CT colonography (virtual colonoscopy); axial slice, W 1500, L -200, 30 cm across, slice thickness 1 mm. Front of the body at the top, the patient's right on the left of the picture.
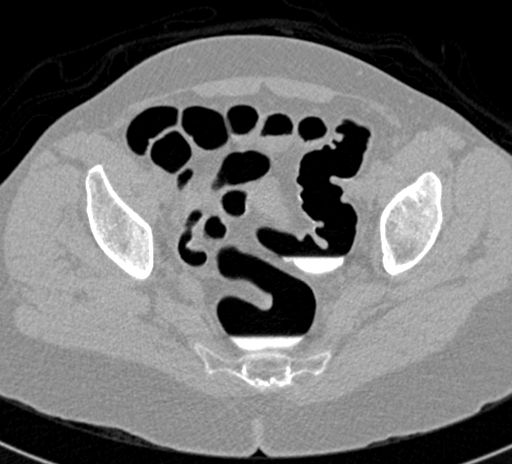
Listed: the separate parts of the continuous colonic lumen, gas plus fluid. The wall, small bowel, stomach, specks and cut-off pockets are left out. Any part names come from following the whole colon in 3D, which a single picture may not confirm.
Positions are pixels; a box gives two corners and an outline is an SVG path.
The fluid lies against the posterior wall of the bowel, so the patient is supine (lying on the back).
The slice lies about 10 cm below the top of the iliac crests. The open lumen of the colon shows in 2 places.
1. Rectum near the sigmoid colon, near the midline: outline M229 249L254 257L311 290L314 311L302 339L291 346L255 352L232 340L220 321L219 303L235 298L267 312L273 306V295L247 277L221 272L219 254Z; 2.5 cm wide; 15% of it is fluid, tagged bright, near 660 HU, up to 12 mm deep, fluid at x1=231 y1=333 x2=304 y2=352.
2. Sigmoid colon, on the patient's left: outline M345 121L369 133L355 173L328 177L341 190L339 201L348 204L355 214L354 234L340 265L310 273L282 259L260 241L258 232L269 229L299 242L308 235L321 250L329 247L328 241L316 232L325 223L314 219L302 206L304 188L297 179L306 154L324 146L334 150L337 146L333 141L343 140L345 135L337 128Z; 2.1 cm wide; about 15% fluid, tagged (790 HU), up to 12 mm deep, fluid at x1=281 y1=254 x2=343 y2=273.